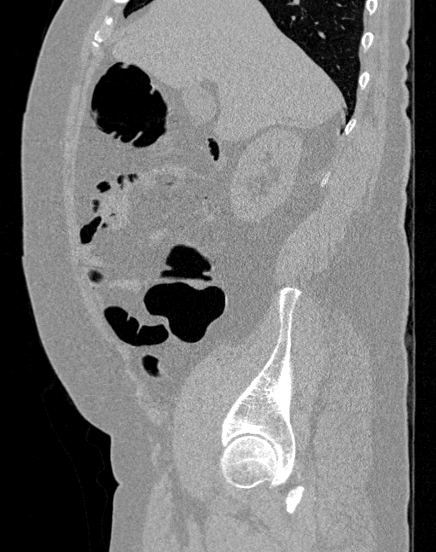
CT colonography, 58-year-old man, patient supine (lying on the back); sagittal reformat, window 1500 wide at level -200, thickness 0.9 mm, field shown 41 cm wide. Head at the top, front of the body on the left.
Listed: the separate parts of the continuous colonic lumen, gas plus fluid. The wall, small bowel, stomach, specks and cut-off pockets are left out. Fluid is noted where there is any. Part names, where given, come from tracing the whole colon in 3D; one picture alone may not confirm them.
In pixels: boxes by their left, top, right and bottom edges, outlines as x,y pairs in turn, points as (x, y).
The plane lies 9 cm right of the midline. The open lumen of the colon shows in 3 places.
Right colic (hepatic) flexure running into the ascending colon at (l=92, t=62, r=166, b=146): 5.1 cm wide. Cecum at (l=144, t=282, r=224, b=341): 4.2 cm wide. Upper cecum or lowest ascending colon at outline (179,246,183,248,192,248,209,264,209,269,203,269,201,274,210,279,206,280,200,277,162,275,165,270,171,270,173,268,167,263,167,259,170,257,169,255,172,249): 2.6 cm wide.